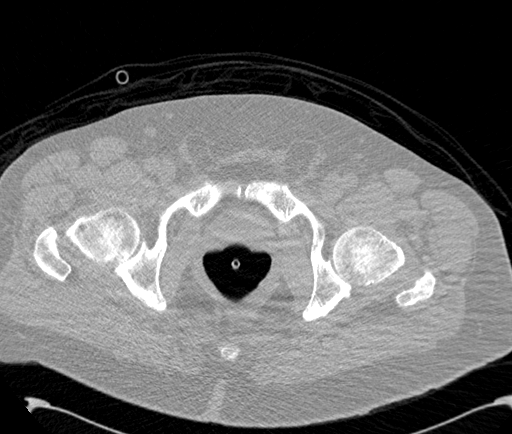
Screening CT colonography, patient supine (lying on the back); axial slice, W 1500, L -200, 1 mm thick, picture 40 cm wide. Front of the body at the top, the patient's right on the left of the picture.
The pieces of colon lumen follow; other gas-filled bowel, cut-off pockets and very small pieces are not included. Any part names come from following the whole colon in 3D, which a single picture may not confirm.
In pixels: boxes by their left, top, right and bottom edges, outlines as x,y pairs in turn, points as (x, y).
Height: about 17 cm below the top of the iliac crests. One piece of colon lumen.
1. Rectum, near the midline: (l=203, t=247, r=270, b=297); 3.7 cm wide; gas only.